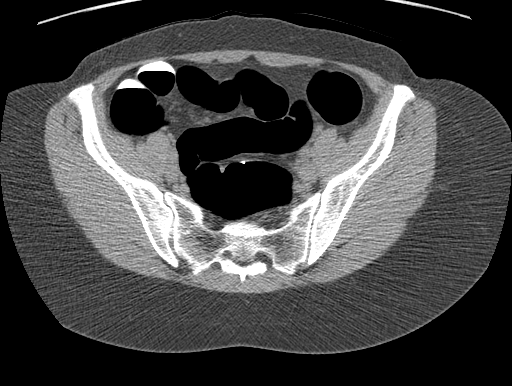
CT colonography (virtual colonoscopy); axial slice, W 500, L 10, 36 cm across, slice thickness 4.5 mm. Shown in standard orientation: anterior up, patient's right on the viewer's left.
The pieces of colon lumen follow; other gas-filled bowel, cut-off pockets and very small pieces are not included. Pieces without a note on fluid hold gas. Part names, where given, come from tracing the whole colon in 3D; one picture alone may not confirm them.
Positions are pixels; a box gives two corners and an outline is an SVG path.
Position: prone (face down), as the fluid layers on the front side.
Height: about 6 cm below the top of the iliac crests. Colon lumen: 4 pieces.
1. Cecum, on the patient's right: x1=112 y1=80 x2=154 y2=132; 2.6 cm wide; about 10% fluid, tagged (830 HU), up to 8 mm deep, fluid at x1=118 y1=80 x2=141 y2=90.
2. Cecum, on the patient's right: x1=145 y1=110 x2=160 y2=130; 0.6 cm wide.
3. Sigmoid colon near the rectum, near the midline: x1=188 y1=163 x2=289 y2=216; 3.4 cm wide.
4. Sigmoid colon near the descending colon, on the patient's left: x1=307 y1=73 x2=360 y2=123; 2.9 cm wide.